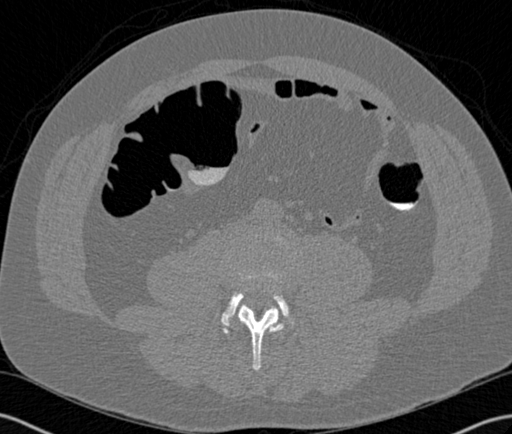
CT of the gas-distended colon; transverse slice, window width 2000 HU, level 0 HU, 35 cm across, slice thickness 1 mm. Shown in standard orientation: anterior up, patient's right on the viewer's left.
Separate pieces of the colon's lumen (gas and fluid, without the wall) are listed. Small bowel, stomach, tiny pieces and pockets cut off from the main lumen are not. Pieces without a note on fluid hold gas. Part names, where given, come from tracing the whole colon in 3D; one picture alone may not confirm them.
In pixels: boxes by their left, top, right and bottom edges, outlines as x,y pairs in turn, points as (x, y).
The fluid lies against the posterior wall of the bowel, so the patient is supine (face up).
The slice lies about 2 cm above the iliac crests. 2 separate pieces of colon lumen.
1. Stretch from the ascending colon to the cecum, on the patient's right: outline (211,81,225,86,224,95,229,100,230,91,236,93,240,103,234,123,236,151,223,177,201,187,200,171,206,165,195,165,187,156,171,152,168,158,179,175,179,185,170,187,162,179,164,193,157,194,152,188,145,205,129,214,113,215,102,199,105,185,114,189,108,178,109,168,119,170,112,160,122,139,143,141,138,131,127,132,125,126,152,107,157,114,167,97,190,87,194,88,195,103,201,107,201,84); 4.0 cm wide; 5% of it is fluid, tagged (350 HU), up to 16 mm deep, fluid at (l=200, t=165, r=229, b=187).
2. Descending colon, on the patient's left: (l=379, t=163, r=421, b=209); 2.3 cm wide; fluid fills about 10%, tagged (940 HU), up to 6 mm deep, fluid at (l=390, t=201, r=414, b=209).
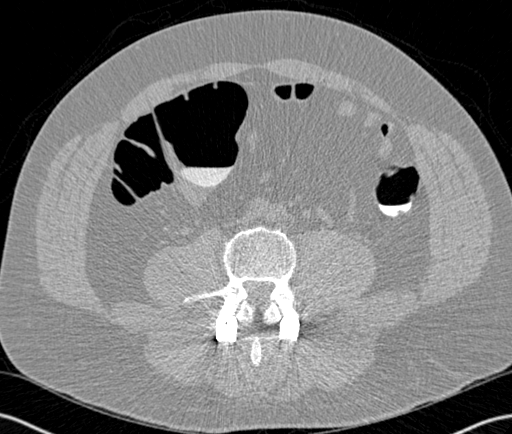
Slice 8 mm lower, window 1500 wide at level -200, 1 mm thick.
4 separate pieces of colon lumen.
1. Ascending colon, on the patient's right: outline (113,179,119,182,128,192,134,200,133,202,130,204,125,204,116,198,112,189); 0.9 cm wide.
2. Ascending colon near the cecum, on the patient's right: outline (149,114,172,180,167,183,162,180,158,188,139,196,114,172,123,172,114,158,117,146,122,140,142,149,152,158,157,156,147,144,125,135,125,131,133,123); 2.5 cm wide.
3. Cecum, on the patient's right: (l=155, t=82, r=247, b=188); 4.5 cm wide; about 15% fluid, contrast-tagged, about 350 HU, up to 17 mm deep, fluid at (l=182, t=164, r=232, b=188).
4. Descending colon, on the patient's left: (l=377, t=167, r=418, b=215); 2.1 cm wide; fluid fills about 20%, contrast-tagged, about 950 HU, up to 10 mm deep, fluid at (l=380, t=202, r=410, b=215).
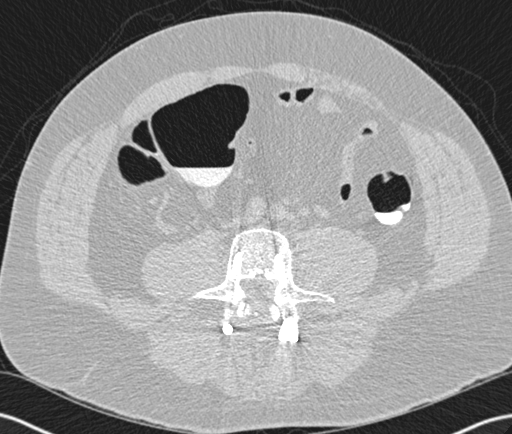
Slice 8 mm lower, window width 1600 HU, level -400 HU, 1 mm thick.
Colon lumen: 4 pieces.
1. Upper cecum or lowest ascending colon, on the patient's right: outline (125,146,140,152,147,159,150,157,155,159,160,165,163,174,149,180,145,179,138,183,130,182,122,174,118,159,121,149); 2.0 cm wide.
2. Upper cecum or lowest ascending colon, on the patient's right: outline (142,121,146,122,147,131,151,138,152,145,155,151,145,148,133,140,134,129); 1.1 cm wide.
3. Cecum, on the patient's right: (l=152, t=85, r=248, b=189); 4.9 cm wide; about 15% fluid, contrast-tagged, about 350 HU, up to 18 mm deep, fluid at (l=173, t=164, r=231, b=189).
4. Descending colon, on the patient's left: (l=368, t=173, r=409, b=224); 2.4 cm wide; 25% of it is fluid, contrast-tagged, about 960 HU, fluid at (l=376, t=202, r=409, b=224).